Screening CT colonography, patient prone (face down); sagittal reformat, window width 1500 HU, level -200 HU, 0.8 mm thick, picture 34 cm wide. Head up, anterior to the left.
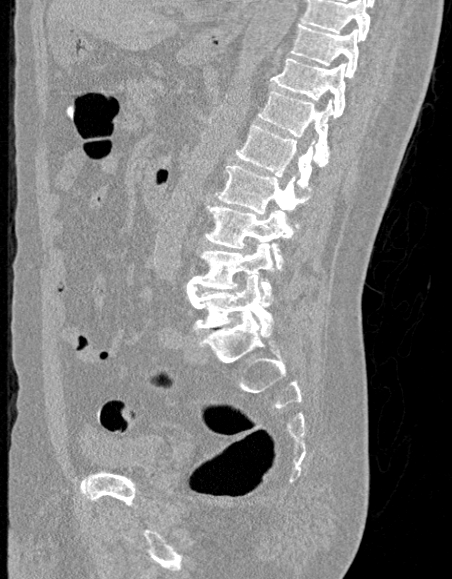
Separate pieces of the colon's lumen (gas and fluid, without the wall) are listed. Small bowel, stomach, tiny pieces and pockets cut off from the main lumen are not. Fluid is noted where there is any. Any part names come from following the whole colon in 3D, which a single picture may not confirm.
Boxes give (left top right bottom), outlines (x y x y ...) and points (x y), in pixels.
The plane lies 2 cm left of the midline. Colon lumen: 5 pieces.
1. Colonic loop: (67 94 118 138); 2.9 cm wide; about 5% fluid, tagged bright, near 520 HU, up to 7 mm deep, fluid at (67 103 75 118).
2. Colonic loop: (84 141 110 158); 1.3 cm wide.
3. Colonic loop: (101 401 126 431); 1.5 cm wide.
4. Colonic loop: outline (259 430 264 431 272 441 273 456 270 467 262 473 259 482 251 490 230 495 199 492 191 488 191 476 204 463 221 455 234 442); 3.5 cm wide.
5. Colonic loop: (204 407 252 434); 2.0 cm wide.